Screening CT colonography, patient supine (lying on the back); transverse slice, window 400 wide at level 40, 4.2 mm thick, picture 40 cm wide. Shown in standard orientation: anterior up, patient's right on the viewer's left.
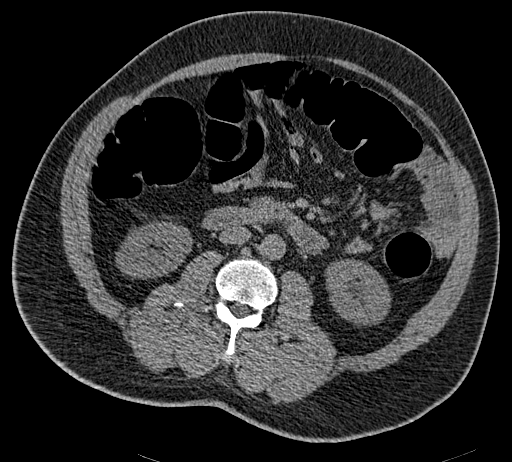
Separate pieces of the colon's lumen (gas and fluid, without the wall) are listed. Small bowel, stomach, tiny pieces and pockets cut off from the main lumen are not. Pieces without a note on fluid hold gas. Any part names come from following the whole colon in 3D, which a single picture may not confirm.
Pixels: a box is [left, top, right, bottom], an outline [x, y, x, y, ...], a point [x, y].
Level: about 7 cm above the iliac crests. The open lumen of the colon shows in 5 places.
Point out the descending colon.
On the patient's left, [387, 234, 429, 274], 3.0 cm wide.
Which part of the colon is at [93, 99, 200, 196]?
Ascending colon near the cecum, 5.0 cm wide.
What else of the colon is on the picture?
Transverse colon, near the midline, [207, 80, 242, 120], 2.4 cm wide.
Transverse colon, near the midline, [208, 122, 238, 158], 2.3 cm wide.
Transverse colon, on the patient's left, outline [318, 73, 328, 79, 328, 87, 335, 80, 341, 81, 341, 88, 354, 83, 360, 90, 391, 104, 418, 135, 417, 154, 398, 160, 375, 175, 363, 172, 355, 155, 370, 138, 361, 137, 353, 147, 344, 147, 331, 129, 335, 117, 328, 122, 317, 121, 306, 110, 303, 94, 292, 99, 301, 81], 3.7 cm wide.